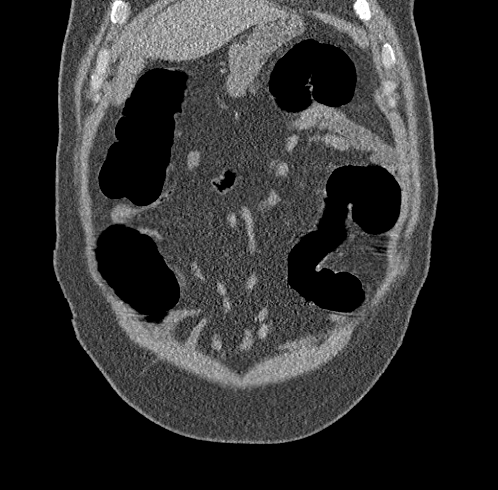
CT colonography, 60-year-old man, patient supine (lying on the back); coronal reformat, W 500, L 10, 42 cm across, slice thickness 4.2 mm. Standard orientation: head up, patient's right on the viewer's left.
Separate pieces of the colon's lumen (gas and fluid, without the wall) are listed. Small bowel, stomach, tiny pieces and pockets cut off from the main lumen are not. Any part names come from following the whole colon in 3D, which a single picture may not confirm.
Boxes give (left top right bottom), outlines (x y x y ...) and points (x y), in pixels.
The open lumen of the colon shows in 4 places.
| Part | Side | Place | Width | Content |
| --- | --- | --- | --- | --- |
| cecum near the ascending colon | on the patient's right | outline (114 227 149 239 176 282 178 291 174 304 142 313 106 278 99 266 97 251 104 234) | 4.7 cm | no fluid |
| transverse colon | on the patient's right | outline (154 70 178 73 181 88 178 106 171 115 171 142 159 194 141 204 126 195 105 194 100 174 111 147 124 141 117 137 116 128 122 118 129 117 124 113 128 100 138 82) | 4.8 cm | filled with gas |
| transverse colon near the left colic (splenic) flexure | on the patient's left | (270 40 354 108) | 3.2 cm | gas-filled, no fluid |
| sigmoid colon | on the patient's left | outline (342 167 382 169 399 191 396 217 381 231 366 229 354 219 355 203 347 201 336 226 342 237 326 248 313 267 315 273 325 269 334 275 347 273 357 279 362 297 349 310 319 305 289 280 292 250 304 238 318 233 327 220 328 181) | 3.9 cm | no fluid |